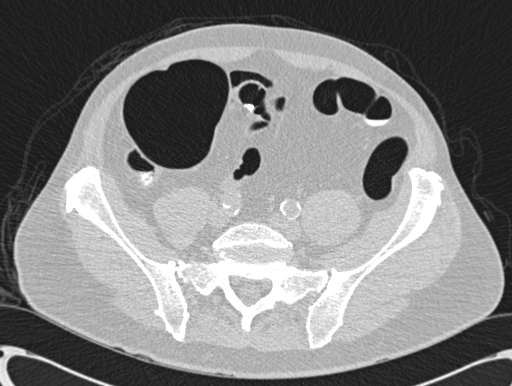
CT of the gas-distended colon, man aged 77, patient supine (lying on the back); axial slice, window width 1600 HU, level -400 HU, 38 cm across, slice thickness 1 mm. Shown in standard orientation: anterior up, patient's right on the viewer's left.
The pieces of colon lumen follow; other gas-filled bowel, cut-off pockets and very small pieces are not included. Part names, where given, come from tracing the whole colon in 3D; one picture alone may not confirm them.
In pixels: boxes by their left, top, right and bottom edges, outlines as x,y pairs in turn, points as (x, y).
Height: about 5 cm below the top of the iliac crests. Colon lumen: 3 pieces.
1. Colonic loop, on the patient's right: (l=124, t=60, r=227, b=167); 6.6 cm wide; filled with gas.
2. Colonic loop, on the patient's left: outline (341,78,352,79,370,87,374,93,374,101,380,97,385,98,390,106,389,116,369,118,364,111,351,110,344,106,337,90,335,92,335,112,328,114,320,111,313,99,316,88,324,81,336,81); 2.2 cm wide; gas-filled; some tagged residue lies along the wall.
3. Colonic loop, on the patient's left: outline (391,138,402,139,406,146,406,153,399,167,390,177,389,191,383,197,376,199,369,196,364,188,364,173,376,148); 2.2 cm wide; gas-filled, no fluid.